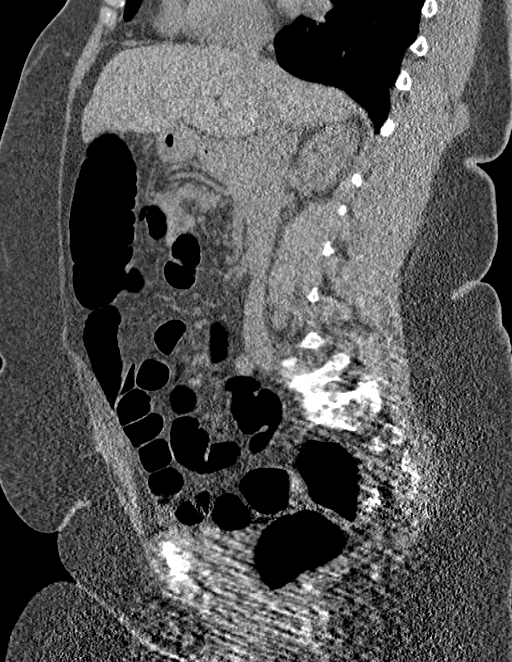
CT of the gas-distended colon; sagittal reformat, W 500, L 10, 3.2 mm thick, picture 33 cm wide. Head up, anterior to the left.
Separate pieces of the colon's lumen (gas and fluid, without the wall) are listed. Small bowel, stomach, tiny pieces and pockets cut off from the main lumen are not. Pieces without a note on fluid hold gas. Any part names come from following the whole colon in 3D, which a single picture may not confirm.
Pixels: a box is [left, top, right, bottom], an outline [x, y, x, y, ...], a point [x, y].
Patient supine (lying on the back): fluid settles along the posterior wall.
The plane lies 3 cm right of the midline. 8 separate pieces of colon lumen.
Colon at [70, 137, 138, 307]: 3.8 cm wide. Colon at [173, 389, 191, 409]: 0.9 cm wide. Colon at [213, 329, 224, 357]: 0.6 cm wide. Colon at [231, 378, 279, 431]: 1.9 cm wide. Colon at outline [257, 470, 284, 472, 286, 480, 297, 481, 302, 490, 296, 495, 286, 495, 285, 505, 279, 509, 267, 513, 261, 512, 258, 509, 259, 506, 254, 506, 241, 488, 245, 477, 250, 472]: 2.5 cm wide, about 15% fluid, untagged (70 HU), up to 11 mm deep, fluid at [285, 479, 302, 496]. Colon at [252, 432, 268, 447]: 0.6 cm wide. Rectum at outline [302, 511, 316, 513, 334, 525, 341, 534, 341, 543, 339, 547, 333, 546, 338, 549, 331, 557, 322, 558, 322, 562, 314, 566, 307, 564, 306, 568, 291, 571, 289, 573, 294, 576, 282, 579, 282, 584, 277, 577, 278, 586, 270, 586, 260, 571, 258, 562, 265, 558, 258, 550, 266, 540, 267, 531, 271, 532, 271, 526, 285, 516]: 3.3 cm wide. Colon at outline [308, 442, 315, 442, 316, 445, 318, 442, 321, 445, 326, 443, 326, 448, 330, 443, 349, 455, 350, 460, 347, 461, 350, 464, 353, 461, 353, 483, 369, 482, 376, 494, 370, 493, 368, 496, 379, 497, 378, 503, 365, 518, 348, 519, 339, 512, 340, 506, 335, 509, 314, 498, 315, 494, 298, 465, 301, 450]: 2.9 cm wide, almost all gas.